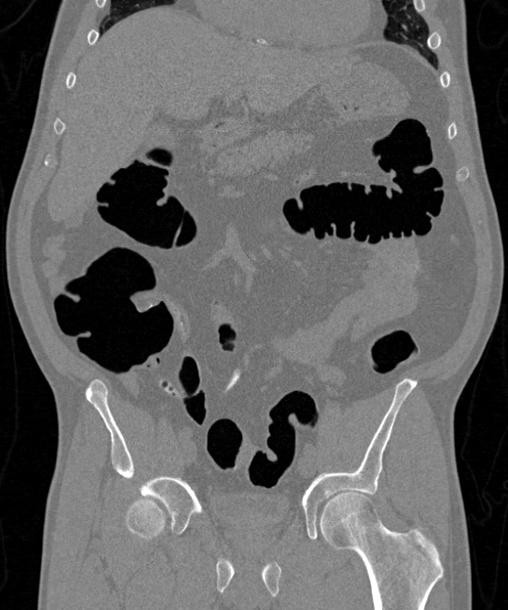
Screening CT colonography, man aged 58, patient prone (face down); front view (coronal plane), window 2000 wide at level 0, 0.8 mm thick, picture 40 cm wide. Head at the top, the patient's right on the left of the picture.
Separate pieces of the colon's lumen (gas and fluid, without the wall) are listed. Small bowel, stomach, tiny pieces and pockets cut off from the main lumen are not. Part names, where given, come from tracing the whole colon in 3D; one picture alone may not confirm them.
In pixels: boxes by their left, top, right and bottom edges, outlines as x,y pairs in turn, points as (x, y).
7 separate pieces of colon lumen.
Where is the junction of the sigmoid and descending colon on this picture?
On the patient's left, outline (398,331,402,331,409,336,414,344,414,348,407,357,398,361,389,371,383,373,376,371,375,368,378,364,372,354,375,343,385,336), 2.3 cm wide, gas-filled, no fluid.
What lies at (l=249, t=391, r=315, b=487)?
Sigmoid colon, 2.0 cm wide, no fluid.
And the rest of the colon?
Cecum, on the patient's right, outline (115,248,136,253,152,269,154,286,128,297,135,309,142,313,162,302,172,319,166,344,121,372,110,370,80,350,78,339,89,338,91,332,66,334,58,322,54,303,60,295,77,303,81,297,67,290,69,282,84,276,93,262), 4.7 cm wide, no fluid.
Transverse colon, on the patient's right, outline (135,161,167,171,163,175,166,181,161,189,163,194,155,204,161,207,171,197,188,213,195,232,187,243,176,244,182,219,171,246,166,248,138,241,102,217,98,207,107,208,109,204,98,201,97,193,105,183,113,185,116,180,111,177), 3.7 cm wide, gas-filled, no fluid.
Transverse colon, on the patient's right, (l=149, t=149, r=170, b=164), 1.1 cm wide, gas-filled, no fluid.
Upper rectum or lowest sigmoid colon, near the midline, (l=208, t=420, r=241, b=468), 2.6 cm wide, no fluid.
Left colic (splenic) flexure running into the transverse colon, on the patient's left, outline (409,119,423,126,431,153,431,161,412,172,433,168,442,181,432,189,441,190,442,199,437,215,425,212,430,218,425,233,389,231,371,243,369,233,357,240,354,220,347,237,337,235,334,222,332,233,324,231,322,237,312,226,304,232,291,226,285,203,293,199,302,210,301,192,312,186,346,183,351,190,354,183,367,195,371,185,383,186,390,200,392,189,402,193,393,180,397,172,383,169,373,149), 3.3 cm wide, no fluid.